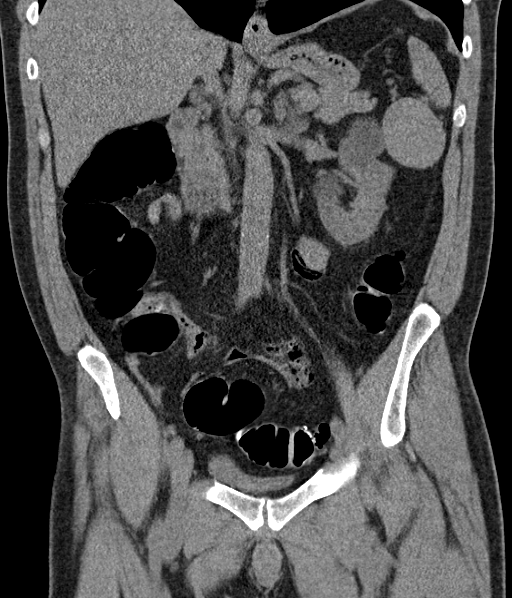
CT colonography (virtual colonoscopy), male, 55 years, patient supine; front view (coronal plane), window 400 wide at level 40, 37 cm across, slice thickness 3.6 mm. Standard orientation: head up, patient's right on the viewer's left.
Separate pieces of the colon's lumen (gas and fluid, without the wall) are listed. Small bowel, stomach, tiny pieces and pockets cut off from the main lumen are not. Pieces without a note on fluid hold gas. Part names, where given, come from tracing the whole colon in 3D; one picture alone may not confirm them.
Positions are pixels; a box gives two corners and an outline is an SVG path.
11 separate pieces of colon lumen.
Cecum near the ascending colon, on the patient's right, at x1=64 y1=205 x2=153 y2=314: 3.5 cm wide. Ascending colon near the hepatic flexure, on the patient's right, at x1=66 y1=190 x2=87 y2=201: 0.7 cm wide. Hepatic flexure, on the patient's right, at outline M148 127L161 131L173 158V166L165 178L155 175L151 182L135 184L132 193L112 199L87 194L71 186L102 141L126 130L130 136L138 133L149 139L153 135L145 133Z: 3.9 cm wide. Cecum, on the patient's right, at x1=125 y1=315 x2=175 y2=350: 2.4 cm wide. Sigmoid colon, near the midline, at x1=184 y1=380 x2=261 y2=433: 2.6 cm wide. Sigmoid colon, near the midline, at outline M269 425L273 428L270 445L271 449L268 458L264 462H259L254 456H250V452L244 448V445L241 444L240 441L245 434L250 432L253 435L261 428L268 427Z: 1.7 cm wide. Sigmoid colon, on the patient's left, at x1=272 y1=430 x2=287 y2=466: 1.0 cm wide. Sigmoid colon, on the patient's left, at x1=295 y1=433 x2=311 y2=464: 1.1 cm wide. Sigmoid colon, on the patient's left, at x1=317 y1=424 x2=328 y2=441: 0.6 cm wide. Junction of the sigmoid and descending colon, on the patient's left, at x1=355 y1=295 x2=389 y2=323: 1.8 cm wide. Junction of the sigmoid and descending colon, on the patient's left, at x1=365 y1=256 x2=401 y2=292: 1.7 cm wide.